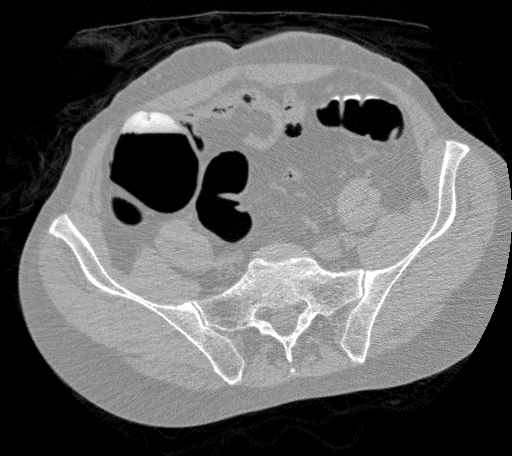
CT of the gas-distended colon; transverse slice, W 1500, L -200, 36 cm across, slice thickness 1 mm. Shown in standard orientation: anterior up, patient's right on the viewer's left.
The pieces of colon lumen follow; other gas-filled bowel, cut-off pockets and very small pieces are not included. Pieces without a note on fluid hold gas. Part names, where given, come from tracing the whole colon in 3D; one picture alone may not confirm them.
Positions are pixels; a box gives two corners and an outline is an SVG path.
Patient prone: fluid settles along the anterior wall.
Level: about 6 cm below the iliac crests. 4 separate pieces of colon lumen.
1. Cecum, on the patient's right: x1=110 y1=110 x2=197 y2=212; 5.5 cm wide; 15% of it is fluid, tagged (400 HU), up to 18 mm deep, fluid at x1=121 y1=110 x2=183 y2=134.
2. Upper cecum or lowest ascending colon, on the patient's right: x1=113 y1=199 x2=140 y2=223; 1.3 cm wide.
3. Sigmoid colon, on the patient's right: x1=196 y1=151 x2=250 y2=241; 2.6 cm wide.
4. Sigmoid colon, on the patient's left: outline M347 95L377 96L379 100L395 106L401 115L402 126L393 127L387 138L381 140L374 139L368 132L360 134L352 131L342 122L338 125L322 123L317 111L327 108L334 97L340 98L337 101L338 116L340 119L344 117L346 105L344 97Z; 2.6 cm wide; 5% of it is fluid, contrast-tagged, about 460 HU, up to 6 mm deep, fluid at x1=344 y1=95 x2=378 y2=102.
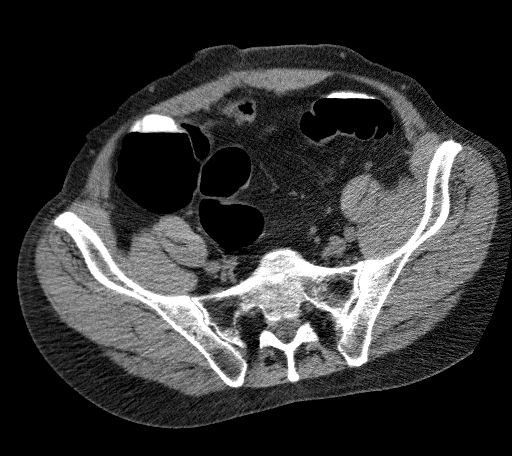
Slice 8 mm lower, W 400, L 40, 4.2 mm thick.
The open lumen of the colon shows in 4 places.
1. Cecum, on the patient's right: x1=118 y1=113 x2=197 y2=211; 5.1 cm wide; 15% of it is fluid, tagged (330 HU), up to 16 mm deep, fluid at x1=128 y1=113 x2=182 y2=135.
2. Sigmoid colon, on the patient's right: x1=201 y1=148 x2=249 y2=195; 2.4 cm wide.
3. Sigmoid colon, near the midline: x1=201 y1=201 x2=261 y2=247; 2.8 cm wide.
4. Sigmoid colon, on the patient's left: x1=302 y1=93 x2=388 y2=138; 2.5 cm wide; about 10% fluid, tagged bright, near 670 HU, up to 5 mm deep, fluid at x1=326 y1=93 x2=371 y2=99.
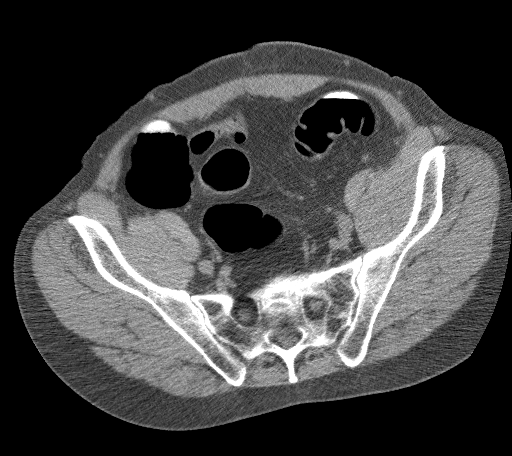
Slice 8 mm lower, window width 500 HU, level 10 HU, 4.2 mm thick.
Colon lumen: 4 pieces.
1. Cecum, on the patient's right: x1=128 y1=120 x2=189 y2=206; 3.9 cm wide; fluid fills about 10%, tagged bright, near 270 HU, up to 12 mm deep, fluid at x1=139 y1=120 x2=175 y2=136.
2. Sigmoid colon, near the midline: x1=202 y1=150 x2=247 y2=189; 2.5 cm wide.
3. Sigmoid colon, near the midline: x1=204 y1=205 x2=277 y2=250; 3.1 cm wide.
4. Sigmoid colon, on the patient's left: outline M343 92L356 96L365 109L358 119L357 128L353 130L347 124L345 115L340 114L337 121L339 131L326 129L324 136L327 143L316 150L308 141L297 136L296 130L298 128L306 133L309 125L303 120L304 114L323 100L326 95Z; 1.9 cm wide; fluid fills about 10%, tagged bright, near 710 HU, up to 6 mm deep, fluid at x1=324 y1=92 x2=357 y2=99.